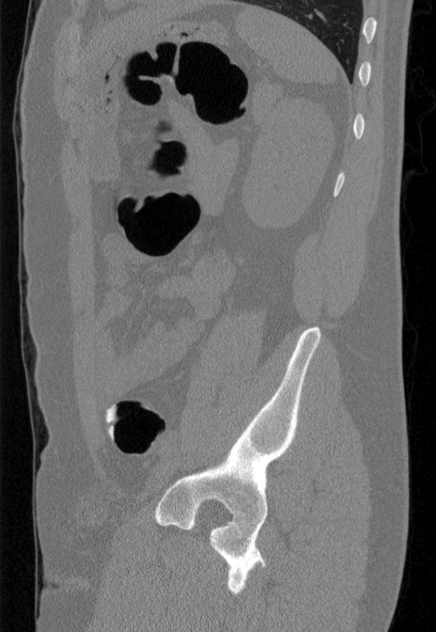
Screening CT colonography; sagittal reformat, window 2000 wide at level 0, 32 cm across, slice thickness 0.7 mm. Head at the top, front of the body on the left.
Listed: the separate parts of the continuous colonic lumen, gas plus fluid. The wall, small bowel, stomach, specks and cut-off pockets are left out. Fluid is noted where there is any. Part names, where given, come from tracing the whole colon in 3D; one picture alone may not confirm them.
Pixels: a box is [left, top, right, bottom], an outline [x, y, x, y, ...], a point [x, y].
The fluid lies against the front wall of the bowel, so the patient is prone.
The plane lies 8 cm left of the midline. 5 separate pieces of colon lumen.
Sigmoid colon at [106, 402, 163, 452]: 3.3 cm wide, 15% of it is fluid, tagged (580 HU), up to 10 mm deep, fluid at [106, 404, 119, 441]. Transverse colon at [118, 193, 199, 255]: 3.8 cm wide. Left colic (splenic) flexure running into the transverse colon at outline [166, 43, 175, 45, 171, 70, 168, 73, 160, 71, 157, 75, 140, 73, 136, 76, 141, 81, 151, 81, 156, 84, 160, 91, 155, 102, 140, 102, 131, 95, 127, 86, 126, 76, 131, 68, 129, 64, 133, 57, 145, 53, 155, 62, 159, 55, 157, 48, 160, 44]: 1.6 cm wide. Transverse colon at [154, 142, 184, 173]: 1.8 cm wide. Descending colon running into the left colic (splenic) flexure at [176, 42, 247, 123]: 3.9 cm wide.